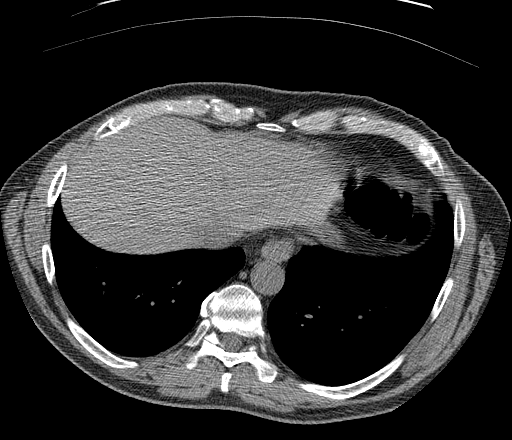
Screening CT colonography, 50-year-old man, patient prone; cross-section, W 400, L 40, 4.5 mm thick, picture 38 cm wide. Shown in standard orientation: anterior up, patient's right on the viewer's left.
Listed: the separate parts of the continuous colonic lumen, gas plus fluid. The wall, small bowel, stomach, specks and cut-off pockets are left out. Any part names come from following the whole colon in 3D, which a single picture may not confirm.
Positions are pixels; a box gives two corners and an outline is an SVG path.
Height: about 23 cm above the top of the iliac crests. Colon lumen: 2 pieces.
Left colic (splenic) flexure running into the transverse colon, on the patient's left, at outline M363 188L393 197L397 203L404 205L410 211L403 237L397 239L389 237L394 216L387 224L383 235H377L372 231L382 206L377 209L368 227H364L349 213L346 206L347 198L353 193H360V191H355Z: 2.1 cm wide, gas only. Left colic (splenic) flexure, on the patient's left, at x1=408 y1=216 x2=425 y2=239: 1.0 cm wide, gas only.